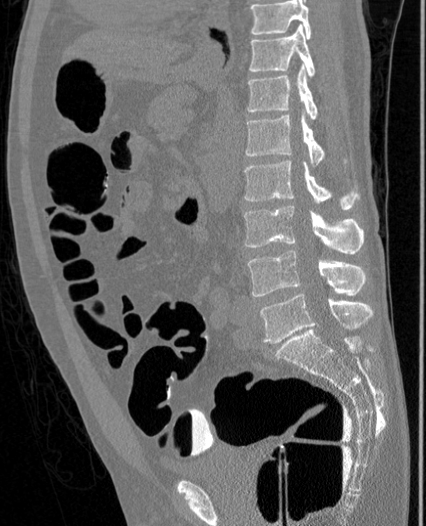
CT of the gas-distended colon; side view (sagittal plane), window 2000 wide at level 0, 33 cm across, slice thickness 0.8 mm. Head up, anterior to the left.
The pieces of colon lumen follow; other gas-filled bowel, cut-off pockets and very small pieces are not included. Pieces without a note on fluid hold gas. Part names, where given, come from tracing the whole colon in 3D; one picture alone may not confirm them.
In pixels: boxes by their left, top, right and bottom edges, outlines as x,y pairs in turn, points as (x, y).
Patient supine (face up): fluid settles along the back wall.
The plane lies in the midline. Colon lumen: 7 pieces.
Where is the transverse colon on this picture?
(l=47, t=143, r=106, b=213), 4.3 cm wide.
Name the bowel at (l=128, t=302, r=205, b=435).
Sigmoid colon, 2.6 cm wide, gas, with bright residue at its wall.
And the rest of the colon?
Sigmoid colon, (l=174, t=409, r=213, b=455), 2.8 cm wide, fluid fills about 60%, contrast-tagged, about 930 HU, up to 20 mm deep, fluid at (l=189, t=409, r=213, b=455).
Stretch from the rectum to the sigmoid colon, (l=211, t=372, r=351, b=445), 4.2 cm wide, 5% of it is fluid, tagged (840 HU), up to 10 mm deep, fluid at (l=339, t=405, r=351, b=441).
Rectum, (l=257, t=459, r=278, b=521), 1.5 cm wide, gas, with bright residue at its wall.
Colon, (l=282, t=477, r=285, b=525), 0.2 cm wide.
Rectum, (l=284, t=442, r=351, b=520), 4.5 cm wide, about 10% fluid, tagged bright, near 830 HU, up to 9 mm deep, fluid at (l=340, t=445, r=351, b=491).